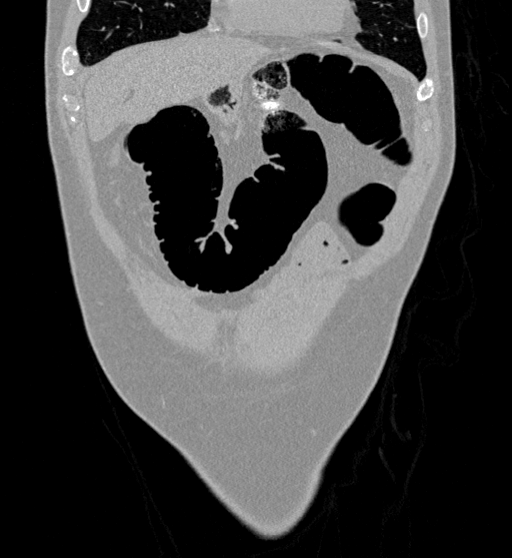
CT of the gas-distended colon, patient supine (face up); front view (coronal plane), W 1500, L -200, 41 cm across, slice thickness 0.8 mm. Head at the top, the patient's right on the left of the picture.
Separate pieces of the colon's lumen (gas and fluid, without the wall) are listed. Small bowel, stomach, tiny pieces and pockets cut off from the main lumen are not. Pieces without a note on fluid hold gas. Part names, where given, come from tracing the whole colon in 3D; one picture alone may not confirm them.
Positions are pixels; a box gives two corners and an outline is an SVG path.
The open lumen of the colon shows in 4 places.
1. Colon, across the midline: outline M174 106L195 109L205 119L206 137H212L221 166L212 228L193 240L200 254L213 233L231 253L225 228H239L229 210L245 179L259 183L254 174L264 165L285 171L270 160L281 156L264 150L262 132L271 129L267 118L279 116L269 120L273 133L285 129L281 118L292 113L293 122L297 117L304 123L297 128L315 132L324 150L326 183L317 203L275 263L239 289L189 285L172 272L161 251L165 239H158L154 221L160 201L150 199L146 181L152 172L132 159L127 143L134 127Z; 5.6 cm wide.
2. Colon, on the patient's left: outline M303 54L317 56L319 63L327 55L343 56L351 62L348 73L357 66L375 73L397 111L398 137L377 148L381 139L366 144L343 122L320 115L291 84L287 62Z; 4.5 cm wide.
3. Colon, on the patient's left: x1=340 y1=184 x2=395 y2=245; 3.0 cm wide.
4. Colon, on the patient's left: outline M401 139H404L405 144L407 146V151L410 154L408 162L404 164H399L395 160L383 154V151L385 149Z; 1.5 cm wide.